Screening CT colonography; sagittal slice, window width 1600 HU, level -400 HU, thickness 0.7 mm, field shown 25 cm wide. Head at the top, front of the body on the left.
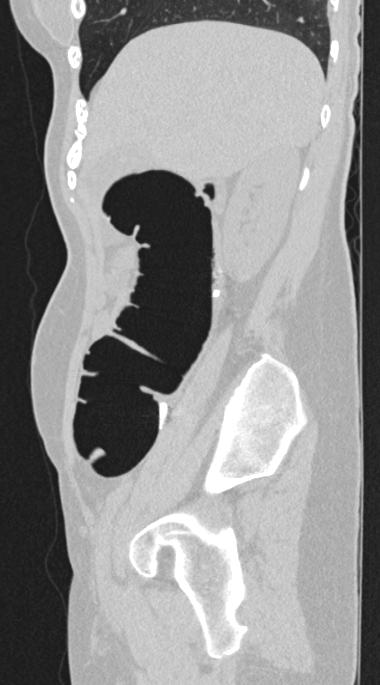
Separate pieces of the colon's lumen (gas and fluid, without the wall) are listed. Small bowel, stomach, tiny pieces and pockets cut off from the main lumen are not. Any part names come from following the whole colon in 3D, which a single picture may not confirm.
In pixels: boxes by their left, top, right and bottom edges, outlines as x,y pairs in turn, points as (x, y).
Patient supine: fluid settles along the posterior wall.
The plane lies 6 cm right of the midline. One piece of colon lumen.
1. Ascending colon running into the cecum: outline (151,170,188,182,217,224,226,251,220,259,223,301,210,311,216,327,208,329,173,391,138,386,166,405,162,427,134,466,104,476,93,463,106,451,97,446,85,458,74,437,77,404,87,403,79,397,82,376,98,374,84,368,85,356,96,341,111,337,162,360,114,331,122,330,116,321,123,310,140,307,131,295,144,274,139,250,151,245,136,239,138,223,131,234,117,229,103,202,114,183); 5.3 cm wide; about 5% fluid, untagged (30 HU), up to 11 mm deep, fluid at (l=211, t=219, r=226, b=310), (l=210, t=319, r=216, b=327) and (l=157, t=402, r=166, b=428).